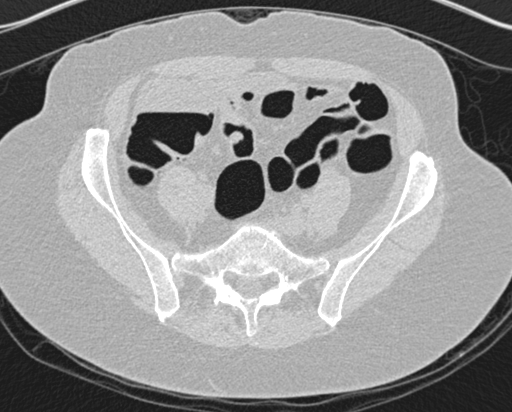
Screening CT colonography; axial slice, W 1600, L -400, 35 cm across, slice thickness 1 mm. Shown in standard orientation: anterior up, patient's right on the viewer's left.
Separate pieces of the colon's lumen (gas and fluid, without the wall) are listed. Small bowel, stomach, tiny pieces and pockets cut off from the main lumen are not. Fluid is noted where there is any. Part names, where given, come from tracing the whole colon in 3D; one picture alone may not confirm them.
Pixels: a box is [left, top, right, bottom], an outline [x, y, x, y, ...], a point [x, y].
The fluid lies against the anterior wall of the bowel, so the patient is prone (face down).
The slice lies about 3 cm below the top of the iliac crests. The open lumen of the colon shows in 4 places.
Loop of colon, on the patient's right, at [127, 88, 214, 167]: 3.8 cm wide, fluid fills about 35%, not tagged, about 40 HU, up to 19 mm deep, fluid at [136, 88, 214, 114]. Loop of colon, on the patient's right, at [128, 167, 152, 184]: 1.1 cm wide. Loop of colon, near the midline, at [215, 160, 264, 218]: 3.3 cm wide. Loop of colon, on the patient's left, at [347, 135, 390, 172]: 2.2 cm wide.
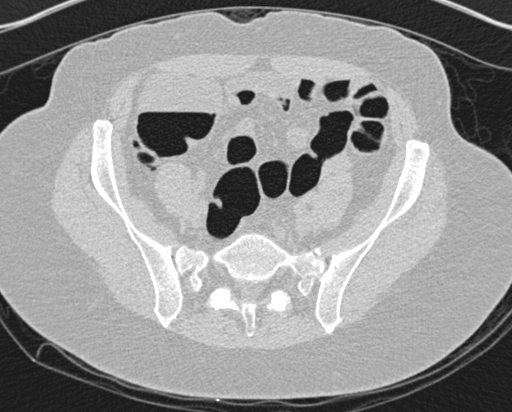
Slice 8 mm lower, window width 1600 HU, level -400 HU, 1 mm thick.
Colon lumen: 2 pieces.
Loop of colon, on the patient's right, at [137, 88, 215, 155]: 3.7 cm wide, fluid fills about 40%, not tagged, about 40 HU, up to 18 mm deep, fluid at [138, 88, 215, 113]. Loop of colon, near the midline, at outline [245, 167, 255, 178, 259, 195, 257, 205, 251, 213, 240, 217, 229, 234, 222, 237, 215, 236, 208, 230, 207, 218, 211, 203, 218, 209, 223, 207, 220, 197, 214, 195, 217, 184, 227, 172]: 2.6 cm wide.
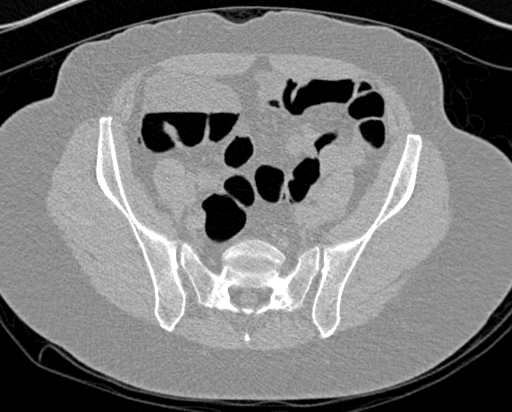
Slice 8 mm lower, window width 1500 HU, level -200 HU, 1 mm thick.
The open lumen of the colon shows in 3 places.
Loop of colon, on the patient's right, at [142, 91, 238, 151]: 2.7 cm wide, 40% of it is fluid, not tagged, about 40 HU, up to 16 mm deep, fluid at [145, 91, 238, 113]. Loop of colon, near the midline, at [202, 194, 245, 240]: 2.5 cm wide. Loop of colon, near the midline, at outline [235, 176, 243, 178, 249, 183, 251, 187, 253, 193, 253, 200, 248, 205, 246, 205, 231, 194, 224, 186, 225, 182, 228, 179]: 1.4 cm wide.